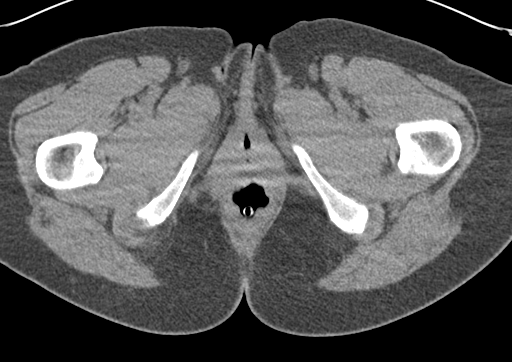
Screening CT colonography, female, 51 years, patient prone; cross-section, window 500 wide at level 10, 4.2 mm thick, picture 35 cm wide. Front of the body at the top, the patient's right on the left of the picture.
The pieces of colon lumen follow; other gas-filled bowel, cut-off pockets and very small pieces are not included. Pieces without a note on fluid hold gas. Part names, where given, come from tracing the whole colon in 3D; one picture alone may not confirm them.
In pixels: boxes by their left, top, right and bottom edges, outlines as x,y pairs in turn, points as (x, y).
Height: about 21 cm below the top of the iliac crests. One piece of colon lumen.
1. Rectum, near the midline: outline (250,187,255,187,261,190,263,196,266,199,266,202,264,204,258,203,254,208,251,203,246,202,241,208,240,204,235,200,235,197,238,196,243,190); 1.1 cm wide.